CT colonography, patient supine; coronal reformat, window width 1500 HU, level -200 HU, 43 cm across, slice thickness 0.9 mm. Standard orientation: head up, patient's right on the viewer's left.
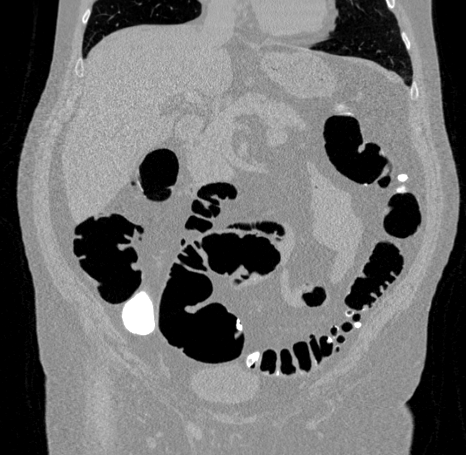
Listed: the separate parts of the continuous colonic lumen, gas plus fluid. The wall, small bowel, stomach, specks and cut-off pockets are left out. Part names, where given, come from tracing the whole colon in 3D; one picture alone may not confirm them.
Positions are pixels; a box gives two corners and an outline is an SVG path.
The open lumen of the colon shows in 16 places.
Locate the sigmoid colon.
On the patient's right, outline M174 263L206 276L211 283L206 298L184 306L187 313L194 314L218 303L236 317L233 337L235 340L243 336L238 356L221 362L197 360L188 356L182 346L171 344L163 334L159 325L160 305Z, 4.7 cm wide, gas, with bright residue at its wall; on the patient's right, outline M189 245L201 258V264L205 268V270L202 268L191 267L180 260L178 257V255L180 254L187 257L189 255L184 251L185 248Z, 1.2 cm wide, no fluid; near the midline, x1=202 y1=234 x2=279 y2=274, 3.3 cm wide, gas only; near the midline, x1=247 y1=352 x2=260 y2=367, 0.9 cm wide, fluid-filled, almost no gas, contrast-tagged, about 880 HU; on the patient's left, x1=260 y1=350 x2=275 y2=373, 1.2 cm wide, filled with gas; on the patient's left, x1=281 y1=350 x2=294 y2=373, 1.0 cm wide, filled with gas; on the patient's left, x1=293 y1=342 x2=310 y2=370, 1.2 cm wide, no fluid; on the patient's left, outline M312 335L319 349L321 348L320 338L322 336H326V343H331L330 353L327 356H321L318 362L310 344L312 339L310 336Z, 1.0 cm wide, gas only; on the patient's left, x1=342 y1=323 x2=351 y2=330, 0.7 cm wide, no fluid; on the patient's left, outline M378 243L392 244L397 248V252L402 258L399 273L396 274L390 270L389 274L394 279L391 282L385 280L383 282L386 285L385 288L382 284L378 286L381 294L378 295L373 291L369 293L375 299L370 302V306L367 302L361 308H352L345 299L351 293L357 278L367 277L364 268L370 261Z, 2.5 cm wide, gas only.
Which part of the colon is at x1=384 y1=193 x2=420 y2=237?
Sigmoid-descending junction, 2.8 cm wide, gas-filled; some tagged residue lies along the wall.
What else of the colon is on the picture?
Ascending colon near the cecum, on the patient's right, outline M112 214H118L142 228L140 232L134 226L131 235L123 234L129 242L115 245L120 251L134 250L136 260H132L129 266L140 272V282L125 300L113 303L102 297L98 288L102 283L81 266L80 261L86 255L74 252V240L83 238L81 233H75V229L92 217L97 221Z, 3.5 cm wide, gas only.
Cecum, on the patient's right, x1=122 y1=292 x2=154 y2=334, 2.9 cm wide, fluid-filled, almost no gas, tagged (1130 HU).
Transverse colon running into the right colic (hepatic) flexure, on the patient's right, x1=140 y1=149 x2=178 y2=199, 3.3 cm wide, gas only.
Descending colon near the left colic (splenic) flexure, on the patient's left, outline M333 116L350 117L357 121L361 136V143L356 149L358 153L363 152L369 143L379 147L377 153L386 163L371 182L360 183L350 179L330 160L324 132L327 119Z, 3.2 cm wide, no fluid.
Descending colon, on the patient's left, x1=378 y1=176 x2=389 y2=186, 0.8 cm wide, gas-filled, no fluid.